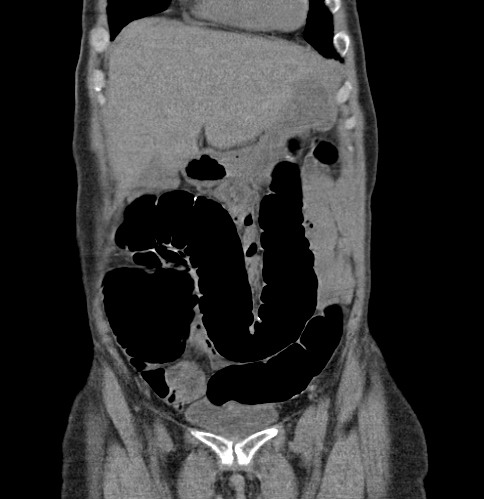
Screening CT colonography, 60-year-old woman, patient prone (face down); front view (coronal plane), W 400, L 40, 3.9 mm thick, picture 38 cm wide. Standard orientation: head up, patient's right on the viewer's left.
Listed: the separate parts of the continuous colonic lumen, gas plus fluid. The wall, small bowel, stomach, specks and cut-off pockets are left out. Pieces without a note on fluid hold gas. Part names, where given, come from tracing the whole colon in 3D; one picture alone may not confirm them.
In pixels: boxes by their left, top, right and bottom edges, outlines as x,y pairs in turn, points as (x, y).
Colon lumen: 4 pieces.
1. Cecum, on the patient's right: (l=105, t=269, r=196, b=361); 5.9 cm wide.
2. Transverse colon, across the midline: outline (281,166,290,167,296,179,315,303,295,339,261,358,236,360,220,353,208,333,200,266,185,251,189,244,174,245,171,233,168,242,153,236,154,246,132,249,119,233,130,210,146,198,155,208,176,192,192,196,191,208,200,197,219,205,239,242,251,303,246,329,253,336,256,324,264,322,259,316,269,285,264,254,272,250,262,244,267,230,261,209,266,197,279,195,274,186); 3.9 cm wide.
3. Sigmoid colon near the descending colon, on the patient's left: outline (330,310,335,311,338,319,337,340,323,366,299,391,282,400,254,403,235,398,223,402,211,399,210,380,223,369,258,363,266,366,295,344,308,352,301,340,304,332,315,318,329,321); 3.1 cm wide.
4. Transverse colon, on the patient's left: (l=317, t=145, r=333, b=160); 1.0 cm wide.